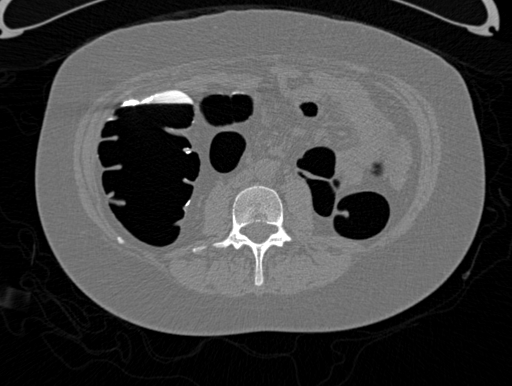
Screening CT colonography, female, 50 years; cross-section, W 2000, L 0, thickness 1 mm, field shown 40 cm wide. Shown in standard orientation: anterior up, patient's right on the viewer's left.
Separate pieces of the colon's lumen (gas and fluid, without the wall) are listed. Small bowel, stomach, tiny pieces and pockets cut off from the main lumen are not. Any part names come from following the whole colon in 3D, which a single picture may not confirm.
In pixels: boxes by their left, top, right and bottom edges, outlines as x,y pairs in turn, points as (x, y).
The fluid lies against the anterior wall of the bowel, so the patient is prone (lying on the front).
Level: about 6 cm above the top of the iliac crests. The open lumen of the colon shows in 3 places.
Stretch from the ascending colon to the cecum, on the patient's right, at (l=98, t=90, r=199, b=245): 4.9 cm wide, about 5% fluid, contrast-tagged, about 930 HU, up to 14 mm deep, fluid at (l=122, t=90, r=191, b=107). Transverse colon, near the midline, at (l=201, t=91, r=252, b=125): 2.3 cm wide, gas-filled, no fluid. Descending colon, on the patient's left, at (l=334, t=192, r=388, b=238): 3.1 cm wide, no fluid.
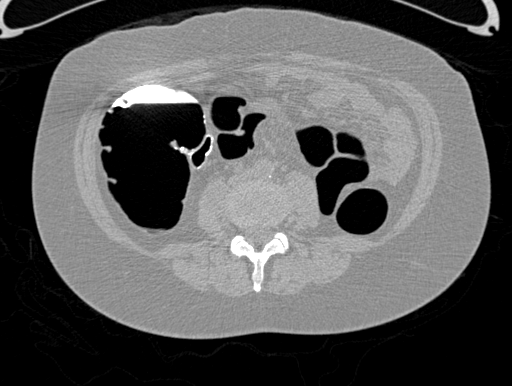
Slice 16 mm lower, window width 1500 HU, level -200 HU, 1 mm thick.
2 separate pieces of colon lumen.
Cecum near the ascending colon, on the patient's right, at (l=99, t=83, r=204, b=228): 5.5 cm wide, 10% of it is fluid, tagged (2290 HU), up to 20 mm deep, fluid at (l=112, t=83, r=196, b=108). Descending colon, on the patient's left, at (l=337, t=189, r=386, b=233): 3.3 cm wide, gas only.
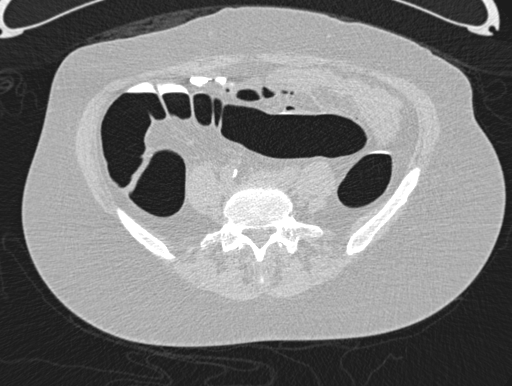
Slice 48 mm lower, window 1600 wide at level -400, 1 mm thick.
6 separate pieces of colon lumen.
Sigmoid colon, on the patient's right, at outline (141,83,183,86,189,92,190,114,180,117,171,113,163,95,156,96,164,117,155,118,149,111,147,113,150,121,143,135,141,161,129,181,121,186,110,175,103,149,102,122,111,105,127,89): 3.4 cm wide, about 10% fluid, contrast-tagged, about 700 HU, up to 10 mm deep, fluid at (l=126, t=83, r=189, b=95). Sigmoid colon, on the patient's right, at (l=130, t=151, r=184, b=216): 3.7 cm wide, gas-filled, no fluid. Sigmoid colon, on the patient's right, at (l=194, t=94, r=211, b=124): 1.4 cm wide, no fluid. Sigmoid colon, on the patient's right, at (l=214, t=99, r=220, b=124): 0.6 cm wide, gas-filled, no fluid. Sigmoid colon near the descending colon, near the midline, at (l=221, t=105, r=365, b=157): 3.4 cm wide, gas-filled; some tagged residue lies along the wall. Junction of the sigmoid and descending colon, on the patient's left, at (l=338, t=154, r=390, b=206): 3.0 cm wide, gas, with bright residue at its wall.